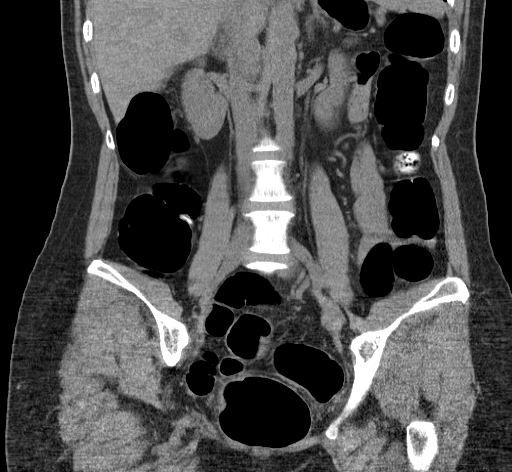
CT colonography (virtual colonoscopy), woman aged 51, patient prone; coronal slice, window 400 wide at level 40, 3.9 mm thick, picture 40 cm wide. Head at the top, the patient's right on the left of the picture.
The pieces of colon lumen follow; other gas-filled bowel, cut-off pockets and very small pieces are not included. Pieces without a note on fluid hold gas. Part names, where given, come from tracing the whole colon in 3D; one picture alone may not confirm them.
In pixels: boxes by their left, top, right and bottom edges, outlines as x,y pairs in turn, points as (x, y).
The open lumen of the colon shows in 10 places.
1. Right colic (hepatic) flexure, on the patient's right: (l=117, t=93, r=169, b=171); 3.7 cm wide.
2. Ascending colon, on the patient's right: (l=121, t=196, r=189, b=270); 4.4 cm wide.
3. Ascending colon, on the patient's right: outline (170,185,175,185,177,187,184,186,186,187,186,191,192,191,196,196,199,205,196,207,196,211,193,213,193,217,188,212,178,208,166,198,160,197,155,193,158,188); 1.6 cm wide.
4. Rectum, across the midline: (l=221, t=379, r=309, b=445); 5.0 cm wide.
5. Sigmoid colon, near the midline: outline (245,315,256,317,264,321,267,326,267,332,262,331,258,335,249,355,236,353,228,343,228,337,232,330,240,318); 2.1 cm wide.
6. Sigmoid colon, on the patient's left: outline (287,346,303,346,318,350,327,357,328,361,334,362,342,375,338,389,325,400,318,399,306,386,281,372,277,357,280,350); 2.9 cm wide.
7. Splenic flexure running into the transverse colon, on the patient's left: (l=375, t=58, r=426, b=148); 3.7 cm wide.
8. Splenic flexure, on the patient's left: (l=385, t=14, r=442, b=55); 3.1 cm wide.
9. Transverse colon, on the patient's left: (l=391, t=181, r=437, b=237); 3.1 cm wide.
10. Junction of the sigmoid and descending colon, on the patient's left: (l=394, t=247, r=431, b=280); 2.5 cm wide.